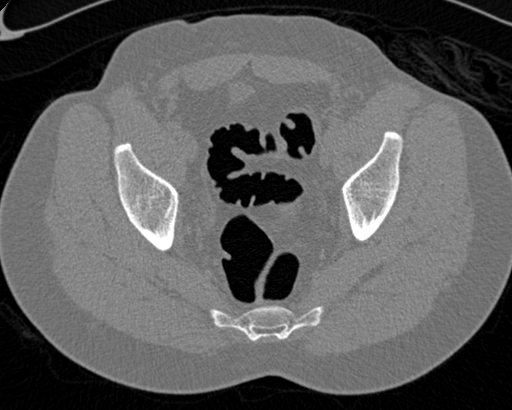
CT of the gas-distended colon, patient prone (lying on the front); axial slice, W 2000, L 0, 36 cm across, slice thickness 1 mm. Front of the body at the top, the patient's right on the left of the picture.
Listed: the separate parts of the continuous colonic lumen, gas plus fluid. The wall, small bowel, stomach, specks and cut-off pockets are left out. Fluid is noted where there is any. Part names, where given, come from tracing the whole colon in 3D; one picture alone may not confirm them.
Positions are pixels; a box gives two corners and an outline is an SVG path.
Level: about 11 cm below the top of the iliac crests. Colon lumen: 5 pieces.
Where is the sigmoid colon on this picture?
Across the midline, outline M236 124L246 132L257 130L258 143L263 150L247 153L236 145L231 146L230 153L243 166L228 172L225 177L232 180L260 173L263 180L269 173L282 175L285 181L293 179L302 190L292 200L275 202L270 199L254 204L256 195L252 194L247 206H243L240 198L227 202L220 196L223 189L216 185L217 181L208 169L209 149L214 146L211 137L216 130L224 128L228 131L231 125Z, 1.8 cm wide; near the midline, x1=266 y1=135 x2=274 y2=150, 0.5 cm wide; on the patient's left, outline M289 114H303L310 121L314 141L308 153L303 145L301 144L297 147L296 149L300 157L292 156L289 153L288 143L280 131L281 124L290 130H293L296 127L295 122L290 117H287Z, 1.4 cm wide.
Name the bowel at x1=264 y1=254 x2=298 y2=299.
Rectum, 1.8 cm wide.
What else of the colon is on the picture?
Rectosigmoid region, near the midline, outline M238 216H245L260 229L272 247L254 279V298L249 302L234 296L222 262L223 259L229 261L232 258L222 246V234L227 224Z, 2.8 cm wide.